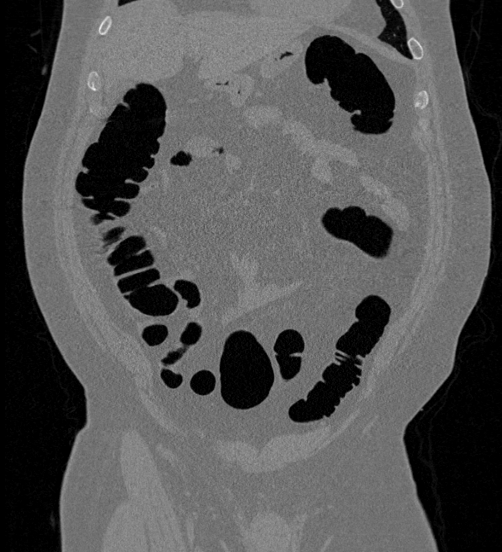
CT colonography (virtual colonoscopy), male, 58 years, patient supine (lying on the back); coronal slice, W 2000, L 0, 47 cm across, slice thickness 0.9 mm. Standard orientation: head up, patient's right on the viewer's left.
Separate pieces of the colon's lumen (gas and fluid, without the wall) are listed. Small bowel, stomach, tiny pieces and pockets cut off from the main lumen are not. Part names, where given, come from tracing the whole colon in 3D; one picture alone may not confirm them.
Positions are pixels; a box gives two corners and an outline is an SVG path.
The open lumen of the colon shows in 9 places.
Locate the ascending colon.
Right colic (hepatic) flexure running into the ascending colon, on the patient's right, outline M138 84L151 85L164 102L163 130L156 138L158 148L149 155L153 164L141 167L147 172L141 181L131 177L123 181L137 185V193L130 198H113L127 203V211L120 216L107 211L112 219L98 220L95 216L100 212L83 201L93 200L94 196L78 192L76 180L80 172L89 171L82 162L87 149L99 141L118 105L130 108L124 96L129 90H136Z, 5.0 cm wide, gas only; on the patient's right, x1=105 y1=228 x2=122 y2=239, 0.7 cm wide, gas only.
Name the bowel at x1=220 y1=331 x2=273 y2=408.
Sigmoid colon, 4.8 cm wide, gas-filled, no fluid.
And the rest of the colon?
Cecum-ascending junction, on the patient's right, outline M131 236L141 237L144 242V246L136 252H133L131 255L140 256L141 253L148 251L151 255L152 263L136 269H129L115 275V268L118 264L110 263L108 259L112 256V253L117 249L120 243Z, 1.7 cm wide, gas-filled, no fluid.
Cecum near the ascending colon, on the patient's right, outline M152 269L157 270L158 278L150 281L146 287L163 285L176 296L175 307L168 314L152 315L139 310L125 297L134 290L122 292L118 285L119 281L124 278Z, 2.7 cm wide, no fluid.
Sigmoid colon, on the patient's left, x1=274 y1=329 x2=303 y2=379, 2.1 cm wide, gas-filled, no fluid.
Sigmoid colon near the descending colon, on the patient's left, outline M369 296L382 299L390 311L382 333L370 351L364 356L355 355L354 359L360 363H353L360 370V374L355 375L358 383L350 384L352 387L338 398L328 415L312 420H293L289 414L291 406L301 399L305 402L319 381L326 382L323 373L327 367L332 363L338 366L342 363L336 358L344 362L345 357H351L336 345L359 321L357 306Z, 3.0 cm wide, filled with gas.
Descending colon running into the splenic flexure, on the patient's left, outline M323 36L339 38L355 55H366L382 74L394 100L392 116L387 120L391 123L386 130L375 133L355 129L351 119L354 114L360 115L361 110L350 112L340 106V101L331 95L332 88L326 77L318 83L308 77L307 49L316 38Z, 4.7 cm wide, gas only.
Sigmoid colon, on the patient's left, outline M354 206L363 210L366 217L378 218L391 230L389 243L384 250L385 253L381 256L372 255L353 241L336 236L323 223L322 220L330 209L342 212L345 208Z, 3.1 cm wide, gas-filled, no fluid.